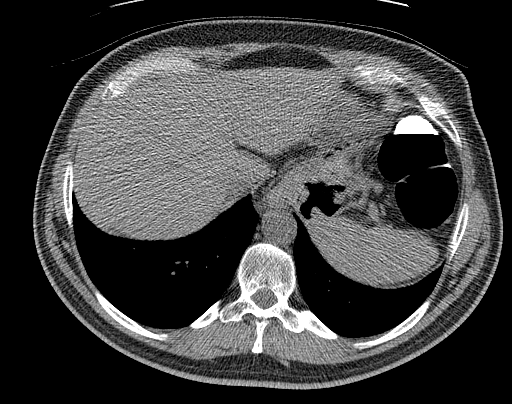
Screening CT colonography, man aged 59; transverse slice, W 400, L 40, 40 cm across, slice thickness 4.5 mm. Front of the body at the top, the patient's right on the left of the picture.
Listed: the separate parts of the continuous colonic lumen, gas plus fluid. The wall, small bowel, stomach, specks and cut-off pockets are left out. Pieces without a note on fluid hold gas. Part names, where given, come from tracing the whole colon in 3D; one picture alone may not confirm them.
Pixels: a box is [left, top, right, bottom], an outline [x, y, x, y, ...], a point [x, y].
The fluid lies against the front wall of the bowel, so the patient is prone (lying on the front).
The slice lies about 20 cm above the top of the iliac crests. Colon lumen: one piece.
1. Splenic flexure, on the patient's left: outline [410, 116, 424, 119, 437, 132, 445, 158, 444, 162, 424, 165, 417, 171, 450, 169, 456, 185, 451, 211, 432, 226, 413, 223, 396, 196, 396, 187, 408, 184, 414, 174, 407, 172, 391, 180, 380, 169, 382, 146, 397, 124]; 3.9 cm wide; about 10% fluid, tagged (1210 HU), up to 16 mm deep, fluid at [392, 116, 438, 136].